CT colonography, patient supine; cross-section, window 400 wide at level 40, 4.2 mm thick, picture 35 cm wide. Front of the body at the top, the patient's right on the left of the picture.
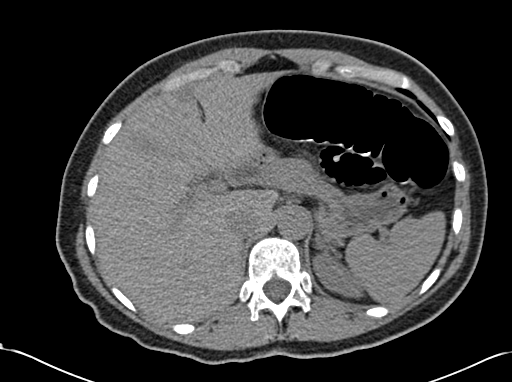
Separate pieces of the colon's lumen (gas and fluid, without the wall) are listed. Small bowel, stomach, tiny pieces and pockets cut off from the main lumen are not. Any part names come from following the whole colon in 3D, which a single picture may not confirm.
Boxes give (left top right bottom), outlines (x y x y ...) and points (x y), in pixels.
The slice lies about 15 cm above the iliac crests. Colon lumen: one piece.
1. Left colic (splenic) flexure running into the transverse colon, on the patient's left: outline (292 77 352 85 369 92 371 100 379 96 398 102 400 110 405 108 413 118 426 123 444 145 447 159 442 175 431 184 416 181 411 173 402 180 396 179 383 159 385 140 373 154 372 148 356 150 355 141 347 146 344 141 318 141 313 136 291 137 273 131 265 118 269 93 277 82); 4.2 cm wide; gas, with bright residue at its wall.
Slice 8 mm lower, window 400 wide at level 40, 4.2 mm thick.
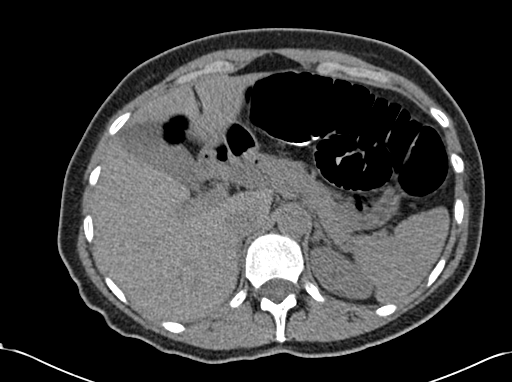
The open lumen of the colon shows in 3 places.
1. Left colic (splenic) flexure running into the transverse colon, on the patient's left: (252 73 398 147); 4.3 cm wide; a little fluid, tagged bright, near 580 HU, up to 4 mm deep, fluid at (297 140 308 145).
2. Left colic (splenic) flexure, on the patient's left: outline (402 112 407 116 405 123 409 124 413 122 417 126 417 129 406 146 397 166 390 138); 1.4 cm wide; gas only.
3. Left colic (splenic) flexure, on the patient's left: (401 127 445 193); 2.5 cm wide; filled with gas.
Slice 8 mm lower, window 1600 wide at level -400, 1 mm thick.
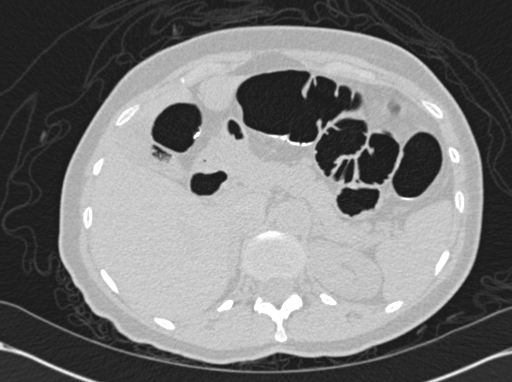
The open lumen of the colon shows in 3 places.
1. Right colic (hepatic) flexure, on the patient's right: (153 104 200 151); 2.7 cm wide; filled with gas.
2. Transverse colon near the left colic (splenic) flexure, near the midline: outline (284 71 309 74 300 89 304 99 312 81 315 87 316 78 323 77 335 84 336 98 339 88 346 87 350 101 356 94 359 103 354 108 342 109 324 126 319 117 315 121 317 133 305 146 261 135 245 123 238 89 254 76); 4.1 cm wide; under 5% fluid, tagged (350 HU), fluid at (269 133 310 146).
3. Descending colon near the left colic (splenic) flexure, on the patient's left: (393 133 441 196); 2.6 cm wide; no fluid.